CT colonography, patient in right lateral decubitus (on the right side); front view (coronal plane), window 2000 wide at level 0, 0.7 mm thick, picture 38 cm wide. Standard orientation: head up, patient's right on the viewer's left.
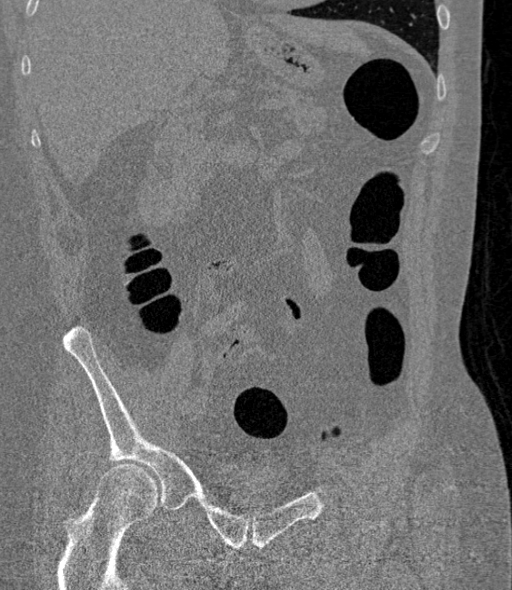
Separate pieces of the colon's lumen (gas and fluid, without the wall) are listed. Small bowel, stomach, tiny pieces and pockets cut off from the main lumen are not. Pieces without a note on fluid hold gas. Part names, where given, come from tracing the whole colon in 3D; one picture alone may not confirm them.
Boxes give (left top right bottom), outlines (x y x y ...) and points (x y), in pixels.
The open lumen of the colon shows in 9 places.
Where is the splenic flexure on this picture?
On the patient's left, (343 59 418 139), 5.1 cm wide.
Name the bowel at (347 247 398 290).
Descending colon, 2.6 cm wide.
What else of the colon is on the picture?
Ascending colon near the cecum, on the patient's right, (125 248 161 272), 1.4 cm wide.
Upper cecum or lowest ascending colon, on the patient's right, (127 269 171 303), 2.0 cm wide.
Ascending colon, on the patient's right, (129 234 149 249), 1.0 cm wide.
Cecum near the ascending colon, on the patient's right, (139 294 180 332), 2.4 cm wide.
Rectosigmoid region, near the midline, (234 387 286 438), 3.4 cm wide.
Descending colon, on the patient's left, (350 171 403 243), 3.6 cm wide.
Sigmoid colon near the descending colon, on the patient's left, (365 307 404 385), 2.8 cm wide.